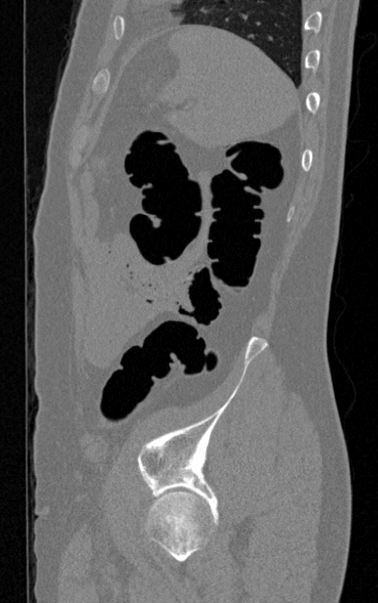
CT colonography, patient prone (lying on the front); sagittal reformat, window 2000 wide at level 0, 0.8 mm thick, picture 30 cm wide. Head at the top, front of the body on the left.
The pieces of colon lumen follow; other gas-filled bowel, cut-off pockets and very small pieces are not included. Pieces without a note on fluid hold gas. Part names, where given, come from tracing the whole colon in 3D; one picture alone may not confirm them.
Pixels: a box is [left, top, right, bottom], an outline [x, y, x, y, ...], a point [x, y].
The plane lies 11 cm left of the midline. Colon lumen: 3 pieces.
Sigmoid colon near the descending colon at outline [166, 321, 180, 321, 192, 327, 197, 333, 195, 338, 204, 342, 203, 354, 215, 356, 213, 368, 207, 369, 205, 362, 199, 372, 186, 373, 186, 364, 171, 351, 168, 372, 162, 377, 150, 377, 152, 384, 130, 412, 116, 419, 106, 417, 101, 409, 103, 391, 112, 375, 124, 368, 121, 363, 124, 354, 134, 346, 141, 348, 145, 339]: 2.8 cm wide. Transverse colon at outline [148, 131, 165, 137, 157, 139, 157, 144, 174, 146, 173, 152, 185, 168, 187, 179, 198, 185, 201, 201, 200, 209, 193, 213, 200, 219, 195, 237, 175, 258, 164, 255, 163, 262, 157, 264, 145, 258, 130, 231, 130, 222, 139, 214, 145, 215, 153, 228, 161, 225, 162, 219, 147, 212, 142, 204, 146, 198, 143, 190, 153, 184, 133, 184, 133, 173, 125, 167, 133, 142]: 3.7 cm wide. Descending colon at outline [250, 141, 267, 143, 278, 150, 282, 176, 274, 187, 262, 184, 259, 191, 249, 185, 242, 187, 260, 201, 252, 206, 263, 214, 253, 220, 259, 222, 259, 232, 251, 235, 259, 240, 259, 247, 247, 283, 228, 285, 214, 273, 212, 263, 219, 259, 208, 254, 208, 244, 213, 242, 209, 239, 210, 227, 217, 220, 213, 215, 221, 210, 212, 205, 211, 183, 224, 170, 239, 180, 248, 178, 231, 165, 241, 150, 227, 156, 226, 153, 237, 144]: 3.2 cm wide.